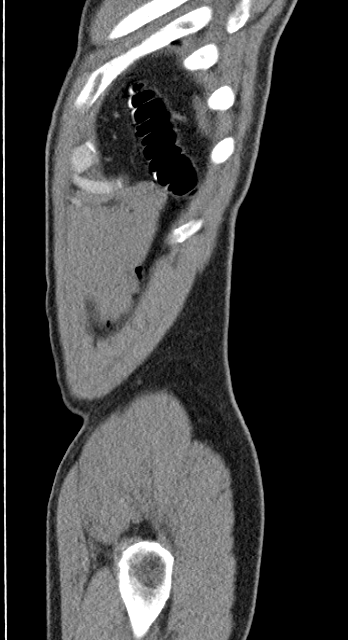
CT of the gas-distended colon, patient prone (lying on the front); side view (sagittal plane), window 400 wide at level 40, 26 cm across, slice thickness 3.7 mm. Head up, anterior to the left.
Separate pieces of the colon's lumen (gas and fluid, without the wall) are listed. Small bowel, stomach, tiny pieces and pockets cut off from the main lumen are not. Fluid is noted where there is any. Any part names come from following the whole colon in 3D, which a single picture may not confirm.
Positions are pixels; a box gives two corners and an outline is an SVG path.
The plane lies 14 cm left of the midline. The open lumen of the colon shows in 4 places.
1. Descending colon near the left colic (splenic) flexure: x1=129 y1=93 x2=150 y2=105; 0.6 cm wide.
2. Descending colon near the left colic (splenic) flexure: outline M151 101L157 103L160 112L150 114L146 116L144 119L138 120L137 112L134 111V109H139L146 103Z; 1.0 cm wide.
3. Descending colon near the left colic (splenic) flexure: x1=138 y1=114 x2=164 y2=135; 0.7 cm wide.
4. Descending colon: outline M163 126L168 128L171 146L176 148L178 154L182 156L191 170L192 185L182 193H177L175 188L170 189L176 179L175 177L165 183L154 178V175H157L161 168L153 169L150 165L151 162L168 150H162L149 157L145 150L156 139L146 142L144 140Z; 1.8 cm wide.